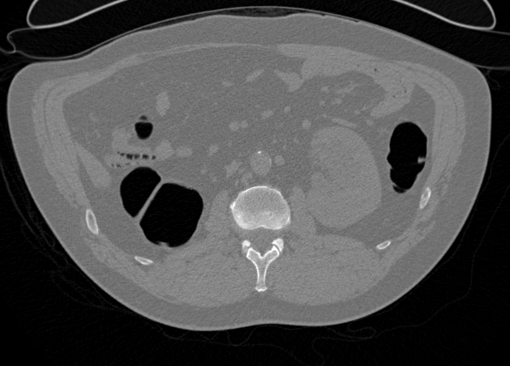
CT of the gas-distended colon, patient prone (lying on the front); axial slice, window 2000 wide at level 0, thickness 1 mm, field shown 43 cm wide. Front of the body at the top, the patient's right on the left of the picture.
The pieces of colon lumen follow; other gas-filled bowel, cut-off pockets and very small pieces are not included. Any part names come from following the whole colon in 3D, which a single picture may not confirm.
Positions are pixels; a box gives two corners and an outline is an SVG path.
The slice lies about 8 cm above the top of the iliac crests. Colon lumen: 4 pieces.
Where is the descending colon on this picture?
On the patient's left, x1=387 y1=123 x2=425 y2=191, 2.9 cm wide, gas only.
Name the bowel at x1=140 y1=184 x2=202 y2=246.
Ascending colon, 4.3 cm wide, no fluid.
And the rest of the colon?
Upper cecum or lowest ascending colon, on the patient's right, outline M138 168H149L156 173L159 180L133 216L124 206L121 195V185L123 180L132 171Z, 2.5 cm wide, gas only.
Hepatic flexure, on the patient's right, x1=136 y1=123 x2=151 y2=137, 1.1 cm wide, filled with gas.